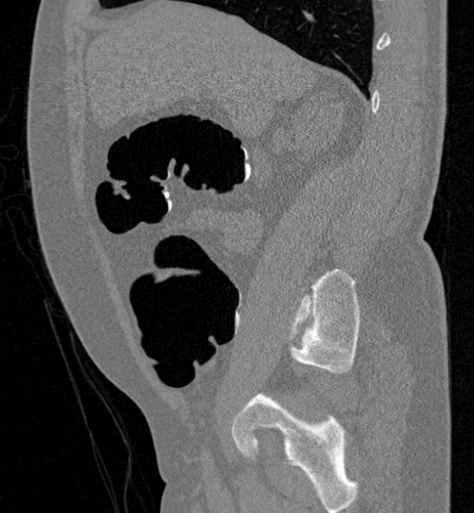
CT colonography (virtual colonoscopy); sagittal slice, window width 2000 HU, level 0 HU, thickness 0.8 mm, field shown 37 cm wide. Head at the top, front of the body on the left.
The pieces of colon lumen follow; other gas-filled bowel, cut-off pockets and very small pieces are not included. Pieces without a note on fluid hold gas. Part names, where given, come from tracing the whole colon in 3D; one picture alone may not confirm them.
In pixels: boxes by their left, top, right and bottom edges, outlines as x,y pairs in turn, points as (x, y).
Patient supine (lying on the back): fluid settles along the posterior wall.
The plane lies 5 cm right of the midline. 2 separate pieces of colon lumen.
1. Transverse colon running into the right colic (hepatic) flexure: outline (179,115,197,117,200,122,209,120,237,138,239,147,247,152,248,178,234,183,225,192,212,186,207,188,205,182,195,188,184,180,189,165,184,163,177,175,177,161,172,157,165,178,149,176,151,181,167,188,170,210,158,221,140,220,123,232,111,231,98,213,99,185,109,182,114,196,131,198,122,186,127,181,110,175,107,164,111,146,123,136,127,140,140,127); 4.2 cm wide; a little fluid, tagged bright, near 800 HU, up to 7 mm deep, fluid at (l=242, t=149, r=250, b=181) and (l=161, t=187, r=171, b=207).
2. Ascending colon near the cecum: outline (176,236,193,241,240,294,235,307,238,330,220,344,210,334,207,340,214,352,201,364,196,358,192,361,194,376,182,386,168,385,159,377,154,367,159,362,142,346,143,333,130,299,133,284,143,275,151,274,153,283,158,284,171,276,194,277,202,272,198,268,161,267,155,262,160,242); 5.8 cm wide; under 5% fluid, tagged (510 HU), up to 5 mm deep, fluid at (l=234, t=309, r=239, b=331).